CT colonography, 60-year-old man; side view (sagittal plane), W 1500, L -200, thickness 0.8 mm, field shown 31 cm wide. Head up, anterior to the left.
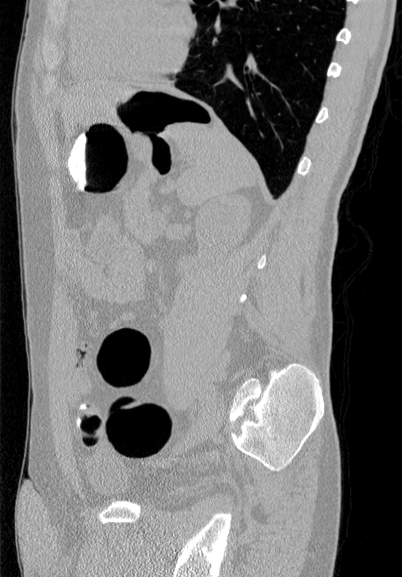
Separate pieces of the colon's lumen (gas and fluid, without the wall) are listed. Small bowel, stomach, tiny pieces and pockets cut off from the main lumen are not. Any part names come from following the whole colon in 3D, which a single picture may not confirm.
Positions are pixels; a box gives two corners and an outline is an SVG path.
The fluid lies against the anterior wall of the bowel, so the patient is prone (lying on the front).
The plane lies 5 cm left of the midline. Colon lumen: 4 pieces.
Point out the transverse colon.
x1=67 y1=124 x2=127 y2=192, 4.4 cm wide, fluid fills about 25%, tagged bright, near 800 HU, up to 18 mm deep, fluid at x1=67 y1=133 x2=89 y2=190.
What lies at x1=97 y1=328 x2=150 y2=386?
Sigmoid colon, 3.9 cm wide, gas only.
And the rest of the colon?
Sigmoid colon, x1=76 y1=416 x2=99 y2=434, 1.1 cm wide, fluid fills about 30%, tagged (270 HU), up to 7 mm deep, fluid at x1=76 y1=418 x2=84 y2=433.
Sigmoid colon, x1=106 y1=398 x2=171 y2=457, 3.9 cm wide, gas-filled, no fluid.